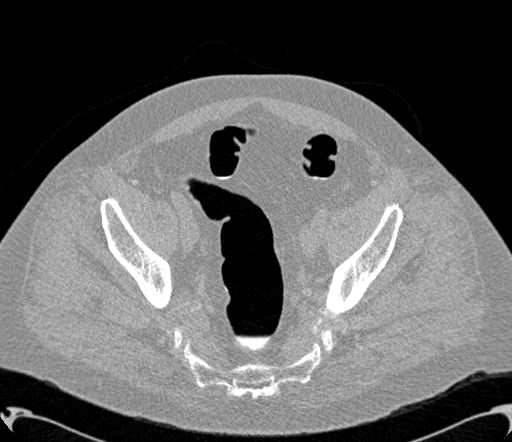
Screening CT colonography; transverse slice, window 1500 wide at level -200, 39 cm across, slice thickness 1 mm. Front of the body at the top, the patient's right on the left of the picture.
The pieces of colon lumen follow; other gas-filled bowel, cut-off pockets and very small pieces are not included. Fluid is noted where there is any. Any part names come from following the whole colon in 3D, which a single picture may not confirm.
Positions are pixels; a box gives two corners and an outline is an SVG path.
The fluid lies against the posterior wall of the bowel, so the patient is supine (lying on the back).
Level: about 10 cm below the iliac crests. The open lumen of the colon shows in 3 places.
| Part | Side | Place | Width | Content |
| --- | --- | --- | --- | --- |
| sigmoid colon near the rectum | near the midline | outline M191 181L246 198L268 221L280 270L282 302L277 324L261 348L251 349L237 342L227 312L231 295L222 273L225 257L221 231L231 217H209L191 191Z | 4.3 cm | about 5% fluid, tagged bright, near 610 HU, up to 12 mm deep, fluid at x1=236 y1=334 x2=269 y2=349 |
| sigmoid colon | near the midline | x1=210 y1=127 x2=245 y2=175 | 1.9 cm | gas-filled; some tagged residue lies along the wall |
| sigmoid colon | on the patient's left | x1=303 y1=135 x2=335 y2=176 | 1.6 cm | gas |
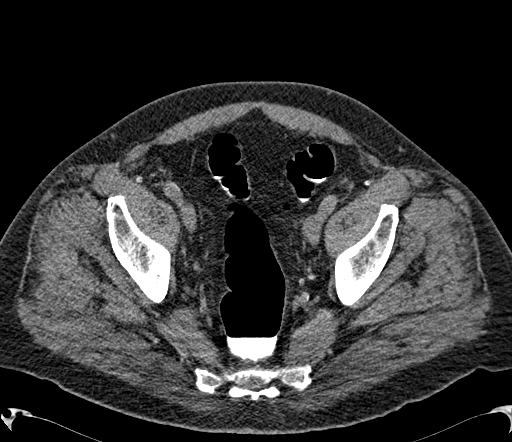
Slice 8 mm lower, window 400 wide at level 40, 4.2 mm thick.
Colon lumen: 3 pieces.
| Part | Side | Place | Width | Content |
| --- | --- | --- | --- | --- |
| sigmoid colon | near the midline | outline M222 136L234 140L228 145L238 151L239 156L232 164L235 169H241L244 173L246 184L244 191L235 193L231 187L223 183V180L228 178L231 172L216 174L212 169L209 149L216 143V140Z | 1.8 cm | gas, with bright residue at its wall |
| sigmoid colon near the rectum | near the midline | x1=221 y1=210 x2=283 y2=359 | 4.3 cm | about 15% fluid, contrast-tagged, about 700 HU, up to 21 mm deep, fluid at x1=228 y1=333 x2=276 y2=359 |
| sigmoid colon | on the patient's left | outline M315 146H321L329 152L332 159L331 170L328 174L321 177H313L306 172H301L299 176L311 184L307 194L301 195L290 177L288 167L290 162L295 163L297 161V154L304 152L309 160L313 159L315 154L311 149Z | 1.6 cm | gas, with bright residue at its wall |
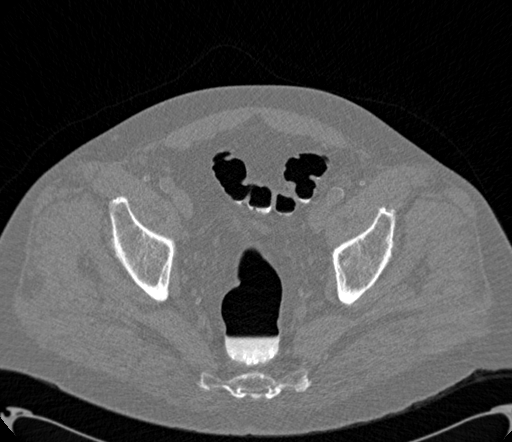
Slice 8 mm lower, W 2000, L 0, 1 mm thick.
4 separate pieces of colon lumen.
| Part | Side | Place | Width | Content |
| --- | --- | --- | --- | --- |
| sigmoid colon | near the midline | outline M224 152L228 153L222 158L225 161L237 159L244 165L245 176L239 182L241 185H248L250 189L253 188L252 186L268 189L270 192L269 205L271 207L269 211L261 212L249 208L250 189L241 203H236V199L225 190L213 169L214 158Z | 1.9 cm | fluid fills about 10%, tagged bright, near 560 HU, up to 7 mm deep, fluid at x1=248 y1=204 x2=271 y2=212 |
| rectum near the sigmoid colon | near the midline | x1=222 y1=250 x2=281 y2=365 | 4.1 cm | fluid fills about 30%, tagged (730 HU), up to 24 mm deep, fluid at x1=226 y1=334 x2=278 y2=365 |
| sigmoid colon | near the midline | x1=276 y1=195 x2=294 y2=211 | 1.0 cm | gas |
| sigmoid colon | on the patient's left | outline M300 154L316 155L323 159L326 167L320 175L312 173L308 175V178L314 183L312 193L309 197L299 196L296 192L297 184L293 180H287L284 174L289 159H299Z | 1.8 cm | gas-filled; some tagged residue lies along the wall |